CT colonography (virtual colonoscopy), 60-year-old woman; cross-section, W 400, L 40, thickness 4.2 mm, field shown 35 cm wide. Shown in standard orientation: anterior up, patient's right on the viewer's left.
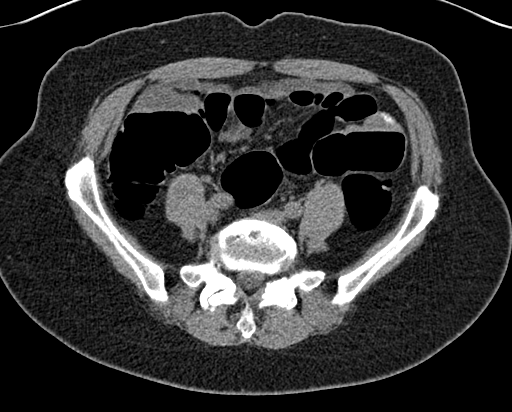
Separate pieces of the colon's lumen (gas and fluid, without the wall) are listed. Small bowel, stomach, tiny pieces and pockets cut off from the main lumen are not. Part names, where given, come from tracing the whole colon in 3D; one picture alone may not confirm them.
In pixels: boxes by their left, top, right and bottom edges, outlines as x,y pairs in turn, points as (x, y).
Patient prone: fluid settles along the anterior wall.
Height: about 1 cm below the iliac crests. The open lumen of the colon shows in 7 places.
Colonic loop, on the patient's right, at (l=111, t=91, r=209, b=180): 4.4 cm wide, 15% of it is fluid, not tagged, about 40 HU, up to 16 mm deep, fluid at (l=129, t=91, r=182, b=114). Colonic loop, on the patient's right, at (l=115, t=185, r=152, b=201): 1.1 cm wide, no fluid. Colonic loop, on the patient's right, at (l=120, t=203, r=140, b=216): 0.8 cm wide, filled with gas. Colonic loop, near the midline, at (l=222, t=152, r=280, b=205): 3.2 cm wide, gas-filled, no fluid. Colonic loop, on the patient's left, at (l=281, t=142, r=309, b=171): 1.4 cm wide, gas only. Colonic loop, on the patient's left, at (l=314, t=112, r=404, b=174): 3.4 cm wide, 20% of it is fluid, untagged (70 HU), up to 16 mm deep, fluid at (l=355, t=112, r=404, b=135). Colonic loop, on the patient's left, at (l=344, t=176, r=388, b=224): 2.6 cm wide, no fluid.